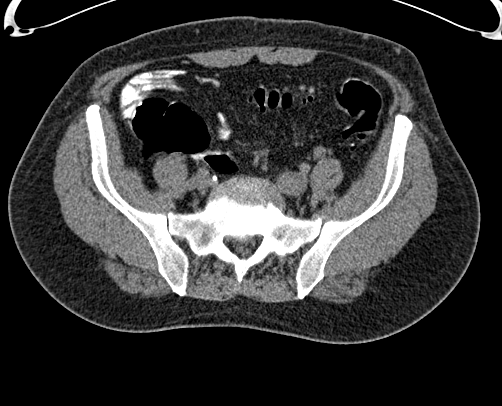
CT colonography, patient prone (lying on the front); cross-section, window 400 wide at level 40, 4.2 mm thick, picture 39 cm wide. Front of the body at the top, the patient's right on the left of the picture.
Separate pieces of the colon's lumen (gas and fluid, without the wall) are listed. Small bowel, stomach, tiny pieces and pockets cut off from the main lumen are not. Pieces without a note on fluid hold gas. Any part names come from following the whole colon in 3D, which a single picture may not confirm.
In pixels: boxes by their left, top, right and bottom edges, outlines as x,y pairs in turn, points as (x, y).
Height: about 5 cm below the iliac crests. 3 separate pieces of colon lumen.
Cecum, on the patient's right, at (l=134, t=100, r=207, b=151): 3.1 cm wide, gas, with bright residue at its wall. Sigmoid colon, near the midline, at (l=269, t=94, r=277, b=105): 0.6 cm wide. Sigmoid colon near the descending colon, on the patient's left, at outline (349,82,358,82,368,86,377,95,379,103,376,110,370,113,371,125,368,128,357,129,351,132,349,131,345,136,344,133,346,131,354,129,356,124,362,122,370,114,367,107,360,107,354,113,351,113,349,108,342,103,341,99,346,85): 1.9 cm wide.
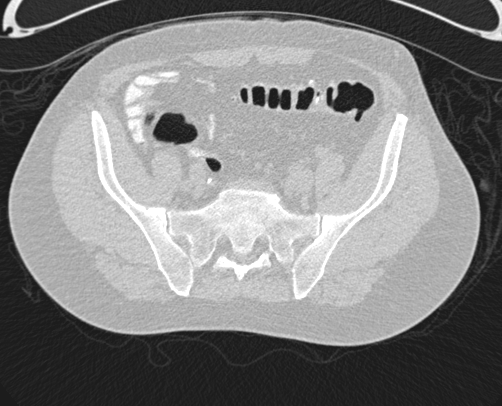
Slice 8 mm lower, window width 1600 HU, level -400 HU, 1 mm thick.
Colon lumen: 5 pieces.
Cecum, on the patient's right, at (l=154, t=114, r=196, b=143): 2.1 cm wide. Sigmoid colon, near the midline, at (l=252, t=87, r=264, b=105): 0.9 cm wide. Sigmoid colon, near the midline, at (l=269, t=89, r=289, b=108): 0.8 cm wide. Sigmoid colon, on the patient's left, at (l=296, t=88, r=313, b=108): 1.0 cm wide. Sigmoid colon, on the patient's left, at outline (345,82,351,86,359,83,367,88,372,94,371,104,362,110,357,120,355,117,360,110,357,107,352,107,344,111,336,110,333,107,333,103,339,93,338,86,340,83): 1.8 cm wide.
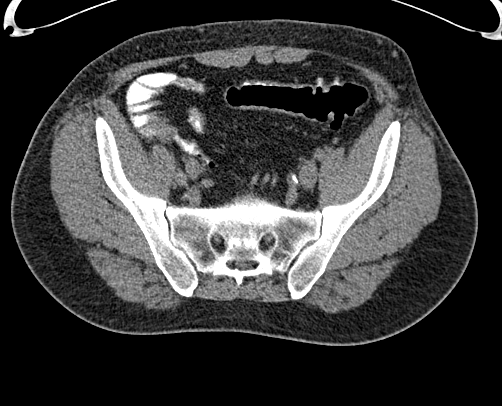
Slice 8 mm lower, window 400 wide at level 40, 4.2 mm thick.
One piece of colon lumen.
Sigmoid colon, on the patient's left, at outline (347,85,363,89,364,96,351,113,341,113,337,127,332,126,336,120,333,109,329,110,324,118,320,118,282,106,252,102,234,104,228,100,231,89,235,90,240,99,244,87,293,90,309,88,310,95,314,98,318,88,320,94,325,95,329,94,333,87,342,89): 1.8 cm wide.